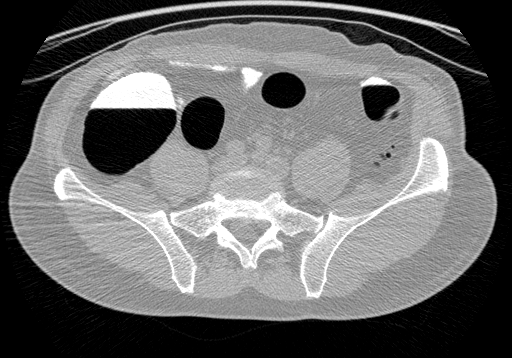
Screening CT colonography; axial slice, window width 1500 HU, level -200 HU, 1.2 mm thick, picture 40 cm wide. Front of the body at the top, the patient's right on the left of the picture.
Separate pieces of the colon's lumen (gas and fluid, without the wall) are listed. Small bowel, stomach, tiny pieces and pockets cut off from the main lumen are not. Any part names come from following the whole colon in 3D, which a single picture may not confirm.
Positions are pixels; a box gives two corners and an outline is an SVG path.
The fluid lies against the anterior wall of the bowel, so the patient is prone.
Level: about 5 cm below the top of the iliac crests. 4 separate pieces of colon lumen.
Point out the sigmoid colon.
On the patient's right, x1=181 y1=97 x2=223 y2=149, 3.1 cm wide, gas-filled, no fluid; near the midline, x1=262 y1=73 x2=304 y2=107, 2.7 cm wide, gas-filled, no fluid; on the patient's left, x1=362 y1=77 x2=398 y2=119, 2.4 cm wide, about 20% fluid, tagged bright, near 620 HU, up to 9 mm deep, fluid at x1=362 y1=77 x2=390 y2=87.
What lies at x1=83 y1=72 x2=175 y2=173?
Cecum near the ascending colon, 6.2 cm wide, 35% of it is fluid, contrast-tagged, about 750 HU, up to 30 mm deep, fluid at x1=90 y1=72 x2=175 y2=110.